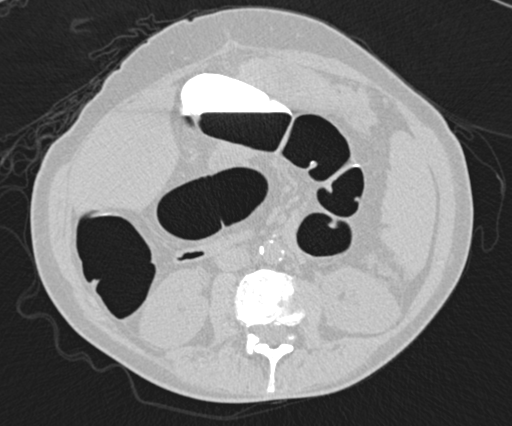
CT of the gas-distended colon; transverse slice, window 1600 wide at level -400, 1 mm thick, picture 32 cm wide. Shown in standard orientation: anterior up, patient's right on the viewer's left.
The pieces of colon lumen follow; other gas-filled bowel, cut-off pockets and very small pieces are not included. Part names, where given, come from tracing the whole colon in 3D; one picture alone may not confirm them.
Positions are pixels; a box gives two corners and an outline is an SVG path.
The fluid lies against the front wall of the bowel, so the patient is prone.
Height: about 6 cm above the iliac crests. 7 separate pieces of colon lumen.
| Part | Side | Place | Width | Content |
| --- | --- | --- | --- | --- |
| loop of colon | on the patient's right | x1=77 y1=216 x2=154 y2=317 | 3.9 cm | gas-filled, no fluid |
| loop of colon | on the patient's right | x1=158 y1=168 x2=266 y2=239 | 3.5 cm | gas-filled, no fluid |
| loop of colon | on the patient's right | x1=183 y1=78 x2=193 y2=113 | 0.6 cm | fluid-filled, almost no gas, contrast-tagged, about 1110 HU |
| loop of colon | near the midline | x1=199 y1=74 x2=290 y2=150 | 3.7 cm | fluid fills about 50%, tagged (1020 HU), up to 26 mm deep, fluid at x1=199 y1=74 x2=289 y2=114 |
| loop of colon | on the patient's left | x1=283 y1=115 x2=348 y2=179 | 2.7 cm | no fluid |
| loop of colon | on the patient's left | x1=297 y1=214 x2=350 y2=255 | 2.1 cm | gas only |
| loop of colon | on the patient's left | outline M353 168H358L362 175L361 193L353 198L357 203L356 209L349 215H339L327 209L319 201L318 191L324 189L331 194L333 192L332 184L340 176Z | 1.6 cm | gas-filled, no fluid |